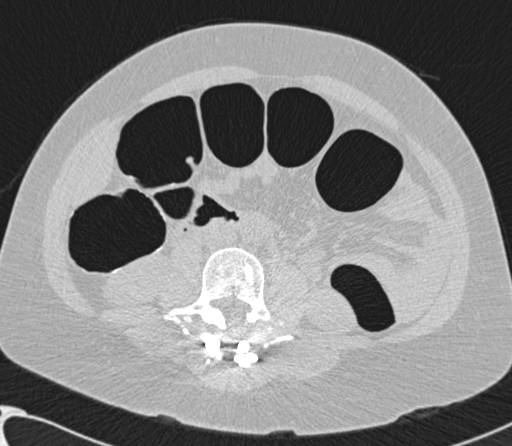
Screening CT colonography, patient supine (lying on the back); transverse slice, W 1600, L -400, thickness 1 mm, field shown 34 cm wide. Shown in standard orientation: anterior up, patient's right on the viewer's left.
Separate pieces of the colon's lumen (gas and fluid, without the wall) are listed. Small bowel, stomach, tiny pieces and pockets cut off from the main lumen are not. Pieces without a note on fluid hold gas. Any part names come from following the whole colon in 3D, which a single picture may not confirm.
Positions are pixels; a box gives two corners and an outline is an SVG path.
Level: about 4 cm above the iliac crests. Colon lumen: 7 pieces.
1. Colonic loop, on the patient's right: x1=69 y1=189 x2=165 y2=271; 4.8 cm wide; gas-filled; some tagged residue lies along the wall.
2. Colonic loop, on the patient's right: x1=116 y1=96 x2=201 y2=186; 4.5 cm wide.
3. Colonic loop, on the patient's right: x1=154 y1=188 x2=192 y2=218; 1.8 cm wide.
4. Colonic loop, near the midline: x1=200 y1=84 x2=263 y2=166; 4.0 cm wide.
5. Colonic loop, on the patient's left: x1=267 y1=88 x2=333 y2=166; 4.2 cm wide.
6. Colonic loop, on the patient's left: x1=316 y1=130 x2=402 y2=211; 4.8 cm wide.
7. Colonic loop, on the patient's left: outline M343 265L358 266L374 277L391 307L394 321L391 324L379 330H369L360 325L348 299L331 283L334 271Z; 2.4 cm wide.